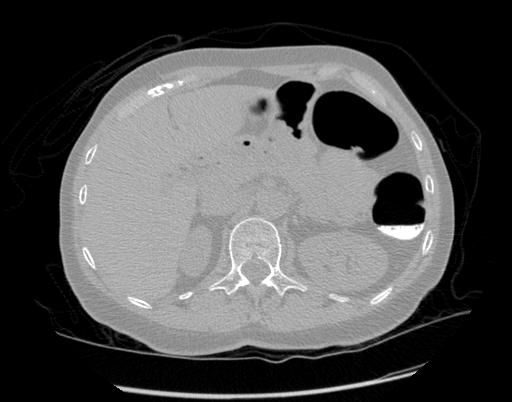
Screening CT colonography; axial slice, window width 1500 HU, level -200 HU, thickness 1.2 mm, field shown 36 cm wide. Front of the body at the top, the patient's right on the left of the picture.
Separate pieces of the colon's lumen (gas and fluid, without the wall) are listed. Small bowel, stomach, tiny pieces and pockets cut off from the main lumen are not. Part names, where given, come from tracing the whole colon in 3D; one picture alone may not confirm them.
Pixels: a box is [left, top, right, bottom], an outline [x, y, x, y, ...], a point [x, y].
The fluid lies against the back wall of the bowel, so the patient is supine (face up).
The slice lies about 12 cm above the iliac crests. The open lumen of the colon shows in 2 places.
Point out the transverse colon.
On the patient's left, [313, 92, 397, 157], 3.9 cm wide, filled with gas.
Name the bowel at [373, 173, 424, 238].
Descending colon running into the left colic (splenic) flexure, 3.1 cm wide, fluid fills about 20%, tagged bright, near 790 HU, up to 12 mm deep, fluid at [378, 222, 423, 238].